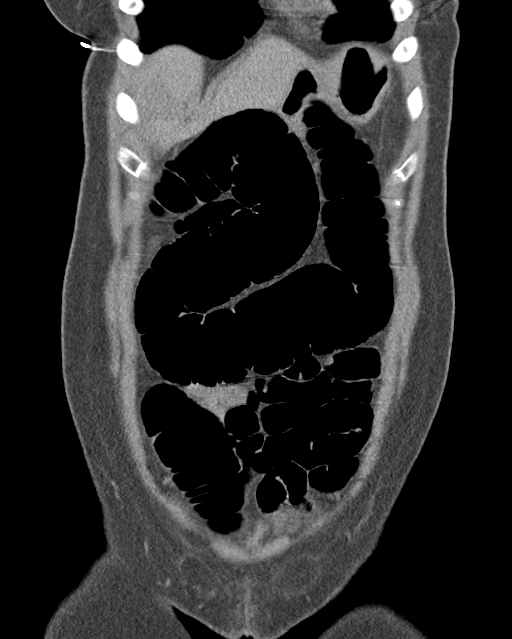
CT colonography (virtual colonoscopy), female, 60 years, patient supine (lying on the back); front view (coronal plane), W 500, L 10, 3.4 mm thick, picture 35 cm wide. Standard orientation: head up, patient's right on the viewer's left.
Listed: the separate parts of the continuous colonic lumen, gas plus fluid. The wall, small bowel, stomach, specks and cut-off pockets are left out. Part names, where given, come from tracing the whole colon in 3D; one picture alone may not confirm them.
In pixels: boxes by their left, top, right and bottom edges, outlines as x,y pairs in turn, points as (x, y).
6 separate pieces of colon lumen.
Transverse colon near the hepatic flexure, across the midline, at outline (315,108,331,114,368,155,364,162,375,185,371,197,381,208,374,218,385,227,391,299,385,323,354,345,324,353,314,352,309,341,308,355,292,354,291,362,270,371,245,363,238,380,222,377,208,384,194,381,192,374,185,383,170,380,149,360,142,340,147,332,137,325,142,278,149,270,159,273,152,264,163,248,177,240,184,244,182,237,200,228,211,237,212,226,224,227,242,211,258,215,254,208,262,205,235,196,238,151,229,155,225,189,196,164,215,196,199,197,191,176,185,176,182,158,216,122,245,111,283,122,283,134,295,137,312,172,315,225,289,266,260,281,249,277,247,285,204,311,182,303,184,310,174,317,200,315,201,327,209,314,235,315,241,301,313,265,344,275,359,295,360,284,350,276,357,267,339,266,328,245,327,230,336,226,327,224,325,206,347,197,326,193,323,177,333,171,324,170,328,156,320,151,328,147,315,146,309,134,328,123,311,125,307,118): 5.2 cm wide, no fluid. Ascending colon near the cecum, on the patient's right, at outline (158,385,172,386,181,392,232,439,230,451,238,466,233,475,241,474,237,488,193,501,224,488,214,487,189,496,189,492,218,482,199,482,185,489,180,486,175,476,190,470,175,470,176,466,167,465,156,446,168,427,150,434,145,422,144,400): 4.0 cm wide, gas only. Hepatic flexure running into the ascending colon, on the patient's right, at outline (166,173,170,173,172,176,181,180,192,194,194,200,181,210,170,209,164,205,158,197,159,187,165,183,167,176): 2.0 cm wide, gas-filled, no fluid. Upper cecum or lowest ascending colon, on the patient's right, at outline (236,492,239,492,240,494,240,502,237,509,234,511,210,517,206,515,198,506,235,494): 1.1 cm wide, gas only. Cecum near the ascending colon, on the patient's right, at (l=214, t=516, r=232, b=526): 0.6 cm wide, filled with gas. Sigmoid colon, on the patient's left, at (l=333, t=349, r=378, b=377): 1.8 cm wide, filled with gas.